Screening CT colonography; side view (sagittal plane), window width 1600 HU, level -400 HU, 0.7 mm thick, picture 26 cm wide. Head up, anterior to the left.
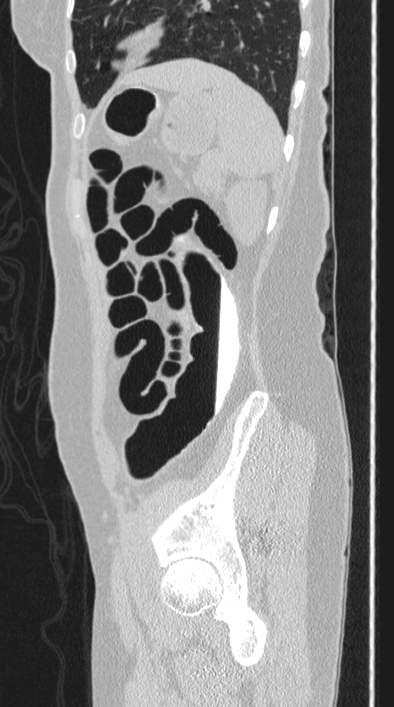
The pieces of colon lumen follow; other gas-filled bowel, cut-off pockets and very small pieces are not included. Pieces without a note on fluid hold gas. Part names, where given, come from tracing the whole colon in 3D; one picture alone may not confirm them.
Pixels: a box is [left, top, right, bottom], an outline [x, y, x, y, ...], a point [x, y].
The fluid lies against the back wall of the bowel, so the patient is supine (lying on the back).
The plane lies 8 cm left of the midline. 2 separate pieces of colon lumen.
1. Splenic flexure: [106, 89, 154, 135]; 2.6 cm wide.
2. Descending colon near the sigmoid colon: outline [190, 254, 205, 258, 214, 272, 223, 277, 233, 298, 239, 345, 236, 364, 218, 411, 200, 432, 151, 475, 137, 477, 131, 473, 126, 455, 127, 440, 140, 421, 157, 417, 169, 400, 176, 397, 177, 381, 195, 360, 191, 340, 204, 331, 194, 316, 190, 283, 184, 273]; 3.2 cm wide; about 20% fluid, contrast-tagged, about 1150 HU, up to 17 mm deep, fluid at [214, 275, 239, 412].